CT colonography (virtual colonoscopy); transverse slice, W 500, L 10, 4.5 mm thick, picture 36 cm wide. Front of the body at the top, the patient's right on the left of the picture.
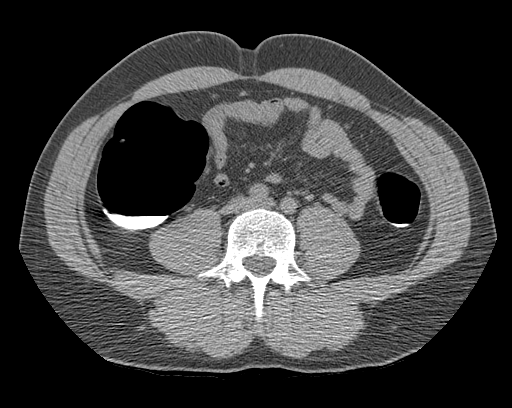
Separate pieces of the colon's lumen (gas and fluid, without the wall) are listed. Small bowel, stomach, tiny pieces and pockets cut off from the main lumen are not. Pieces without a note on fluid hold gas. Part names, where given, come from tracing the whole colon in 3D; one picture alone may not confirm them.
In pixels: boxes by their left, top, right and bottom edges, outlines as x,y pairs in turn, points as (x, y).
Patient supine: fluid settles along the back wall.
Height: about 1 cm above the top of the iliac crests. Colon lumen: 2 pieces.
Cecum near the ascending colon, on the patient's right, at (l=98, t=102, r=206, b=227): 5.8 cm wide, fluid fills about 5%, tagged bright, near 840 HU, up to 15 mm deep, fluid at (l=105, t=206, r=167, b=227). Descending colon near the sigmoid colon, on the patient's left, at (l=380, t=175, r=419, b=222): 2.4 cm wide, gas, with bright residue at its wall.